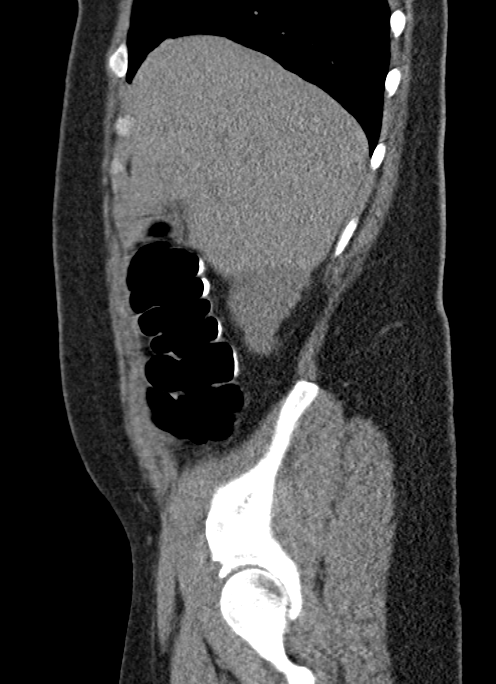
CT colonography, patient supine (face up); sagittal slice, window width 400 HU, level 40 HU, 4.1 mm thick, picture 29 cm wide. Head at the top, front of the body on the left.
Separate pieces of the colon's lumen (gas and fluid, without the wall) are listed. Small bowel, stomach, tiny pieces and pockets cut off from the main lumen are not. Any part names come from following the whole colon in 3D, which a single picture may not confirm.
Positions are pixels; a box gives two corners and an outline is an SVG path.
The plane lies 8 cm right of the midline. The open lumen of the colon shows in one place.
1. Stretch from the ascending colon to the cecum: outline M157 243L159 255L178 250L202 262V271L191 276L201 283L193 298L208 303L201 323L216 322L215 336L205 344H224L232 360L229 379L205 387L217 392L234 386L240 397L236 409L225 412L231 418L221 439L203 435L194 441L164 428L152 404V392L177 404L200 400L184 388H163L149 379L148 365L156 356L175 362L193 357L153 349L165 332L143 331L141 317L163 306L138 310L133 305L132 266L143 248Z; 2.9 cm wide; a little fluid, tagged bright, near 330 HU, up to 5 mm deep, fluid at x1=195 y1=259 x2=202 y2=273.